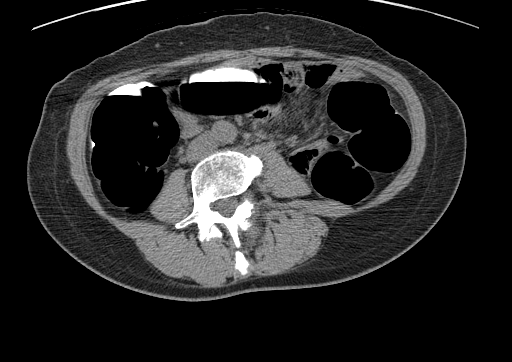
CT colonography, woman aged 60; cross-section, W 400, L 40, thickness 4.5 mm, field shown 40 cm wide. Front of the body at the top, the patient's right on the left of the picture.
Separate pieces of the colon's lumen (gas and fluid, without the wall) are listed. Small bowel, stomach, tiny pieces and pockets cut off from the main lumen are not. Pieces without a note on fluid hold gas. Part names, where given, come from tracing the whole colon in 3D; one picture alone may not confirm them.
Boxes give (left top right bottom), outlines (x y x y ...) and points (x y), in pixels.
Position: prone (face down), as the fluid layers on the front side.
Height: about 3 cm above the iliac crests. 4 separate pieces of colon lumen.
1. Ascending colon, on the patient's right: (92 83 177 205); 4.2 cm wide; about 5% fluid, tagged bright, near 960 HU, up to 10 mm deep, fluid at (141 83 153 88) and (109 85 138 97).
2. Transverse colon, near the midline: (182 69 263 112); 3.4 cm wide; 30% of it is fluid, tagged (810 HU), up to 13 mm deep, fluid at (186 69 263 85).
3. Descending colon, on the patient's left: (312 153 370 202); 3.0 cm wide.
4. Transverse colon, on the patient's left: outline (343 72 355 83 382 89 392 110 390 115 398 116 405 124 409 147 397 167 369 168 352 153 349 143 365 127 353 130 342 127 328 106); 3.9 cm wide; a little fluid, not tagged, about 30 HU, up to 10 mm deep, fluid at (339 72 354 84).